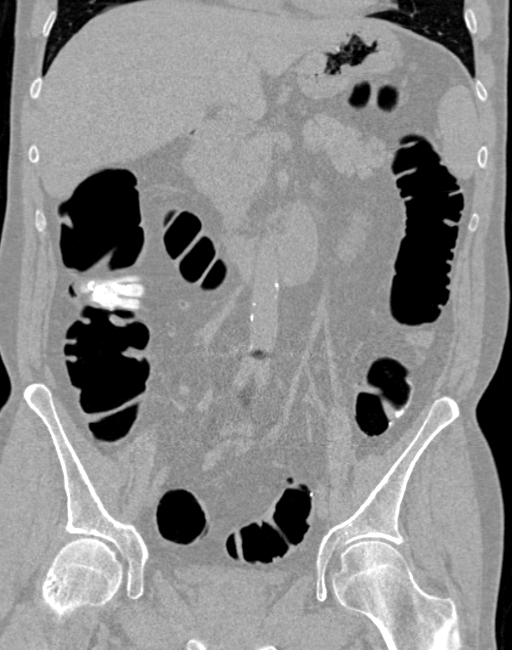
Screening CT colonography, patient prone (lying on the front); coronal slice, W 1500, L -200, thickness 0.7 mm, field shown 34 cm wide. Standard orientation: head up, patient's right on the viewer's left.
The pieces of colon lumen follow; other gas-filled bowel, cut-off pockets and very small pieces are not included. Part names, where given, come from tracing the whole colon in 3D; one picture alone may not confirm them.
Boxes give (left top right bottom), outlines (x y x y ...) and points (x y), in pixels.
15 separate pieces of colon lumen.
1. Transverse colon running into the right colic (hepatic) flexure, on the patient's right: (60 170 143 270); 4.5 cm wide; filled with gas.
2. Ascending colon, on the patient's right: (65 276 148 412); 3.6 cm wide; about 20% fluid, tagged bright, near 600 HU, fluid at (82 276 142 311).
3. Ascending colon near the cecum, on the patient's right: outline (132 406 136 406 133 421 127 432 118 438 113 440 98 438 91 430 89 425 90 423 100 422 104 418 112 416 113 414 121 412); 1.6 cm wide; gas-filled, no fluid.
4. Sigmoid colon, on the patient's right: (157 490 204 543); 3.0 cm wide; gas-filled, no fluid.
5. Transverse colon, on the patient's right: outline (184 211 195 216 200 222 200 227 181 252 176 257 172 258 166 248 164 237 173 222); 1.6 cm wide; no fluid.
6. Transverse colon, on the patient's right: outline (204 237 210 241 214 253 200 276 194 281 189 281 183 276 180 270 181 261); 1.6 cm wide; gas only.
7. Transverse colon, on the patient's right: outline (218 260 222 262 225 269 221 281 212 288 203 287 202 284 204 279 216 263 216 261); 1.0 cm wide; filled with gas.
8. Sigmoid colon, on the patient's right: (227 535 236 557); 0.5 cm wide; gas-filled, no fluid.
9. Sigmoid colon, near the midline: (241 522 287 562); 2.1 cm wide; gas only.
10. Sigmoid colon, near the midline: (274 486 310 543); 2.1 cm wide; no fluid.
11. Left colic (splenic) flexure, on the patient's left: (350 84 369 105); 1.0 cm wide; gas-filled, no fluid.
12. Sigmoid-descending junction, on the patient's left: (356 392 387 435); 1.8 cm wide; filled with gas.
13. Sigmoid-descending junction, on the patient's left: (368 360 408 405); 2.0 cm wide; almost all gas.
14. Left colic (splenic) flexure, on the patient's left: (378 87 395 107); 1.0 cm wide; gas-filled, no fluid.
15. Descending colon, on the patient's left: (391 136 462 323); 3.4 cm wide; filled with gas.